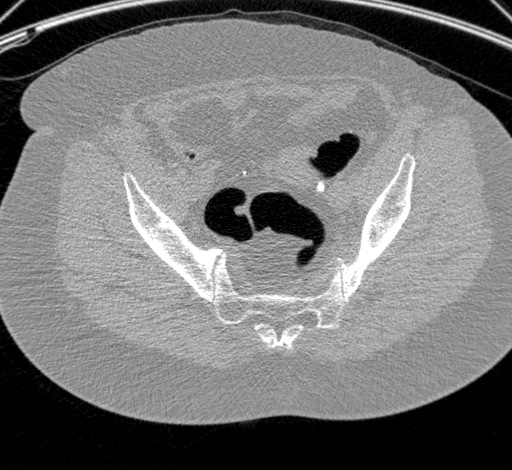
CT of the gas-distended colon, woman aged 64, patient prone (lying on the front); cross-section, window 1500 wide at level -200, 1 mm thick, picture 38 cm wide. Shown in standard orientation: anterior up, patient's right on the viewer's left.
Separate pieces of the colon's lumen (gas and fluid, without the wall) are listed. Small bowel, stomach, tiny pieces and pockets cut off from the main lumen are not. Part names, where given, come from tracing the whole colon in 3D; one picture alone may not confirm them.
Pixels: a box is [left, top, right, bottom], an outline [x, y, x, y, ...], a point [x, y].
Level: about 8 cm below the iliac crests. The open lumen of the colon shows in 4 places.
Sigmoid colon, near the midline, at outline [230, 188, 240, 190, 244, 195, 242, 202, 233, 205, 232, 210, 236, 216, 246, 218, 251, 231, 248, 239, 244, 240, 241, 237, 242, 240, 238, 240, 231, 235, 219, 233, 206, 223, 205, 216, 207, 215, 205, 212, 209, 201, 216, 194]: 2.0 cm wide, filled with gas. Sigmoid colon, on the patient's left, at outline [265, 193, 283, 193, 284, 196, 292, 198, 300, 208, 302, 206, 313, 213, 320, 222, 321, 242, 314, 245, 312, 238, 279, 232, 269, 225, 256, 229, 250, 207, 257, 196]: 2.6 cm wide, filled with gas. Rectosigmoid region at [299, 247, 314, 260]: 0.7 cm wide, gas only. Sigmoid colon, on the patient's left, at outline [343, 134, 349, 134, 356, 138, 355, 141, 358, 144, 357, 148, 347, 159, 346, 163, 337, 171, 333, 172, 334, 174, 330, 175, 329, 173, 326, 175, 327, 173, 318, 168, 317, 165, 314, 165, 312, 160, 315, 162, 317, 161, 315, 159, 319, 153, 318, 149, 322, 145, 324, 146, 325, 143, 327, 144, 329, 142, 338, 143, 341, 140, 340, 136]: 2.0 cm wide, gas-filled, no fluid.
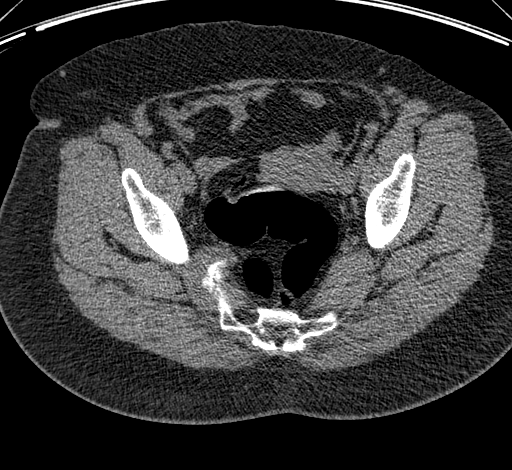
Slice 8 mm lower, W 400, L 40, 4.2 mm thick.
Colon lumen: 2 pieces.
Sigmoid colon near the rectum, on the patient's left, at outline [263, 186, 277, 186, 284, 189, 284, 194, 310, 201, 333, 223, 331, 249, 297, 291, 284, 283, 283, 267, 291, 250, 309, 241, 307, 236, 297, 240, 274, 236, 267, 222, 252, 241, 235, 243, 217, 234, 207, 222, 206, 212, 211, 203, 222, 200, 236, 207, 241, 199, 250, 197, 250, 191]: 3.1 cm wide, about 5% fluid, about 110 HU, up to 8 mm deep, fluid at [247, 186, 284, 196]. Rectum near the sigmoid colon, near the midline, at [247, 263, 269, 292]: 1.3 cm wide, no fluid.
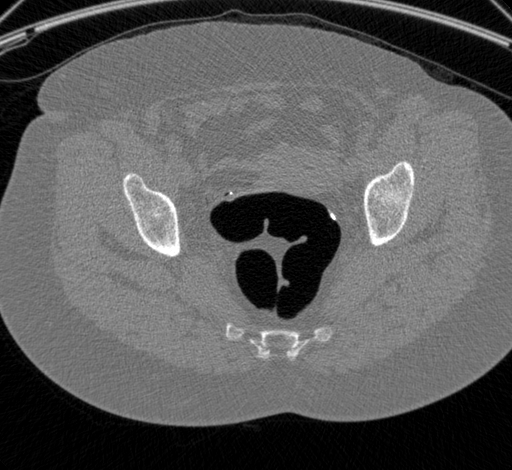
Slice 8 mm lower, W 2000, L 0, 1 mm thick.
The open lumen of the colon shows in one place.
Stretch from the rectum to the sigmoid colon, on the patient's left, at outline [258, 180, 282, 189, 286, 195, 322, 205, 339, 229, 336, 249, 320, 273, 314, 295, 290, 317, 279, 315, 275, 302, 272, 307, 253, 303, 240, 286, 236, 265, 245, 251, 265, 252, 274, 263, 278, 294, 283, 286, 290, 286, 283, 275, 284, 256, 293, 246, 305, 243, 308, 236, 302, 234, 290, 241, 273, 235, 268, 231, 269, 218, 265, 217, 261, 232, 255, 236, 230, 240, 211, 219, 216, 207, 239, 199, 237, 194]: 3.1 cm wide, about 5% fluid, untagged (80 HU), fluid at [237, 180, 283, 197].